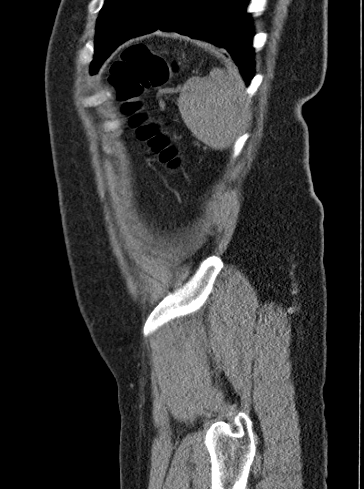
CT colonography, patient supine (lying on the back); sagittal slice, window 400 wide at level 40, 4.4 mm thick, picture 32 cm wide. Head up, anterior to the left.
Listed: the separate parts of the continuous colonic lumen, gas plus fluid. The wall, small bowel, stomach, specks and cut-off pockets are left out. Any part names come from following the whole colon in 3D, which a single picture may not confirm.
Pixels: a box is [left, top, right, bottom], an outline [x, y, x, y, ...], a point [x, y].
The plane lies 12 cm left of the midline. The open lumen of the colon shows in 3 places.
1. Descending colon running into the splenic flexure: outline [135, 47, 142, 47, 149, 56, 163, 61, 167, 69, 167, 76, 158, 84, 152, 84, 150, 78, 147, 77, 148, 86, 138, 81, 137, 84, 141, 88, 136, 94, 121, 97, 119, 87, 110, 79, 111, 76, 117, 78, 121, 76, 113, 73, 111, 68, 118, 62, 129, 64, 131, 62, 125, 59, 123, 55]; 2.2 cm wide; gas only.
2. Descending colon: [139, 127, 153, 137]; 1.0 cm wide; gas-filled, no fluid.
3. Descending colon: [162, 151, 173, 160]; 0.6 cm wide; filled with gas.